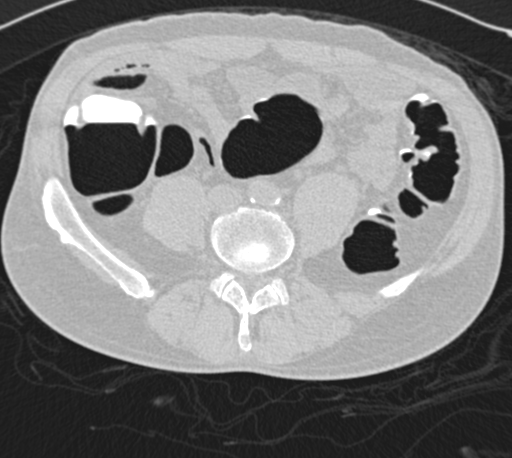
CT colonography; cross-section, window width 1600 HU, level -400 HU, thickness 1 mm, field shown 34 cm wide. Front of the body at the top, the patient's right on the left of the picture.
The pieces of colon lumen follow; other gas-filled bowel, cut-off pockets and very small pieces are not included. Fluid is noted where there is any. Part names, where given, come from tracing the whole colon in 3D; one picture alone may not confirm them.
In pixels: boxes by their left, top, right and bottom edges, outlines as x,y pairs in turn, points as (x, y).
Patient prone (lying on the front): fluid settles along the anterior wall.
The slice lies about 1 cm below the top of the iliac crests. Colon lumen: 6 pieces.
1. Cecum, on the patient's right: (l=65, t=95, r=154, b=194); 5.6 cm wide; about 25% fluid, tagged (830 HU), up to 22 mm deep, fluid at (l=65, t=95, r=154, b=127).
2. Upper cecum or lowest ascending colon, on the patient's right: (l=94, t=195, r=131, b=213); 1.0 cm wide.
3. Sigmoid colon, near the midline: (l=222, t=95, r=321, b=177); 4.0 cm wide; gas, with bright residue at its wall.
4. Sigmoid-descending junction, on the patient's left: (l=343, t=221, r=398, b=272); 2.9 cm wide.
5. Sigmoid-descending junction, on the patient's left: outline (404,190,410,192,426,205,422,204,420,206,420,213,415,216,411,216,406,213,401,207,399,196); 1.3 cm wide.
6. Sigmoid colon near the descending colon, on the patient's left: outline (420,94,440,106,446,123,440,124,437,129,451,133,454,140,457,170,451,178,448,195,443,200,430,199,414,186,412,168,420,160,427,162,433,154,439,152,434,144,416,147,421,137,415,133,416,124,406,109,411,98); 2.3 cm wide; 5% of it is fluid, contrast-tagged, about 620 HU, up to 8 mm deep, fluid at (l=411, t=94, r=435, b=105).
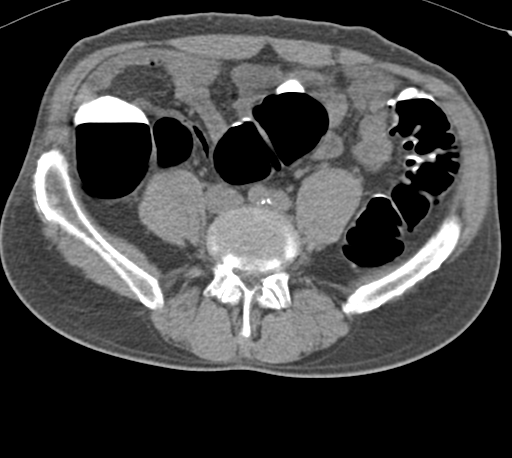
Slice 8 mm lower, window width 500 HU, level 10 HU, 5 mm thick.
The open lumen of the colon shows in 7 places.
1. Cecum, on the patient's right: (l=77, t=97, r=150, b=196); 4.6 cm wide; 25% of it is fluid, contrast-tagged, about 800 HU, up to 20 mm deep, fluid at (l=77, t=97, r=146, b=126).
2. Sigmoid colon, near the midline: (l=215, t=123, r=267, b=182); 3.1 cm wide; gas-filled; some tagged residue lies along the wall.
3. Sigmoid colon, on the patient's left: outline (287,83,296,83,307,97,321,106,326,116,326,127,312,146,286,163,254,113,266,98,273,97); 3.7 cm wide; fluid fills about 10%, tagged (930 HU), up to 9 mm deep, fluid at (l=274, t=83, r=304, b=96).
4. Sigmoid-descending junction, on the patient's left: outline (377,198,385,199,398,218,398,222,392,223,397,232,391,237,402,244,402,249,397,254,390,250,386,251,383,256,388,260,364,264,350,258,344,250,345,248,357,250,354,242,348,238,348,232,358,227,360,217,368,210,371,201); 2.5 cm wide.
5. Sigmoid-descending junction, on the patient's left: outline (398,187,411,189,417,196,424,199,427,204,424,214,412,225,410,230,407,220,393,197,394,191); 1.6 cm wide.
6. Sigmoid colon, on the patient's left: outline (408,89,413,89,431,98,430,101,443,114,448,124,442,132,452,136,450,142,444,146,436,145,419,152,416,148,421,139,417,135,423,130,424,125,421,122,415,122,408,133,402,133,398,129,401,116,397,98); 1.9 cm wide; fluid fills about 15%, tagged bright, near 640 HU, up to 9 mm deep, fluid at (l=397, t=89, r=431, b=102).
7. Sigmoid-descending junction, on the patient's left: outline (439,157,445,158,456,165,454,170,445,166,442,168,443,171,451,177,451,179,445,185,445,187,441,188,438,192,432,192,418,184,415,184,412,178,407,175,407,173,409,173,413,177,417,177,420,173,419,170,425,165,438,165,440,162); 1.7 cm wide.
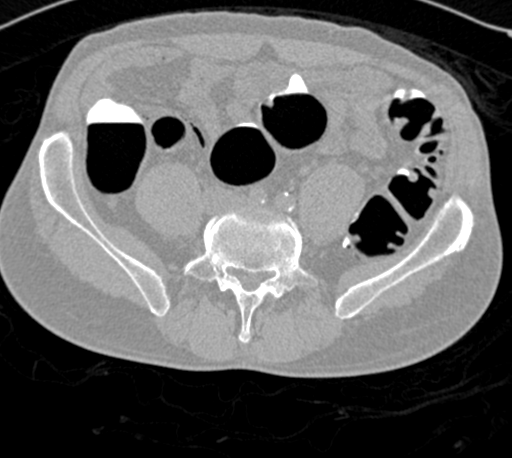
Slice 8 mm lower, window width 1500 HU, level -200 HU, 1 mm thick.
The open lumen of the colon shows in 8 places.
1. Cecum, on the patient's right: (l=87, t=99, r=144, b=192); 3.7 cm wide; about 25% fluid, tagged bright, near 820 HU, up to 18 mm deep, fluid at (l=87, t=99, r=141, b=125).
2. Sigmoid colon, near the midline: (l=211, t=127, r=274, b=184); 3.6 cm wide; gas-filled; some tagged residue lies along the wall.
3. Sigmoid colon, on the patient's left: outline (293,75,302,80,308,94,325,111,326,118,319,137,300,147,288,147,278,141,265,127,262,111,262,106,270,109,274,106,273,94,284,90); 3.6 cm wide; 15% of it is fluid, tagged bright, near 1060 HU, fluid at (l=273, t=75, r=308, b=98).
4. Sigmoid-descending junction, on the patient's left: outline (375,196,380,196,388,202,405,225,406,231,402,232,398,229,394,231,394,234,402,239,402,243,388,241,386,248,393,250,391,252,367,254,357,247,362,240,360,235,351,233,349,229,359,218,367,203); 2.5 cm wide.
5. Sigmoid colon, on the patient's left: outline (400,89,420,91,426,96,426,100,433,107,430,119,421,125,417,134,411,139,406,139,401,135,402,130,410,120,404,115,393,116,392,118,389,115,389,109,393,102,391,97); 1.9 cm wide; fluid fills about 25%, tagged (600 HU), up to 9 mm deep, fluid at (l=391, t=89, r=426, b=102).
6. Sigmoid-descending junction, on the patient's left: outline (415,169,434,186,428,187,426,194,431,201,422,216,418,218,408,212,389,188,393,178,397,176,404,176,409,182,415,183,419,179,419,173); 1.8 cm wide.
7. Sigmoid colon, on the patient's left: (l=420, t=142, r=436, b=152); 0.6 cm wide.
8. Sigmoid colon, on the patient's left: (l=431, t=119, r=441, b=134); 0.6 cm wide.